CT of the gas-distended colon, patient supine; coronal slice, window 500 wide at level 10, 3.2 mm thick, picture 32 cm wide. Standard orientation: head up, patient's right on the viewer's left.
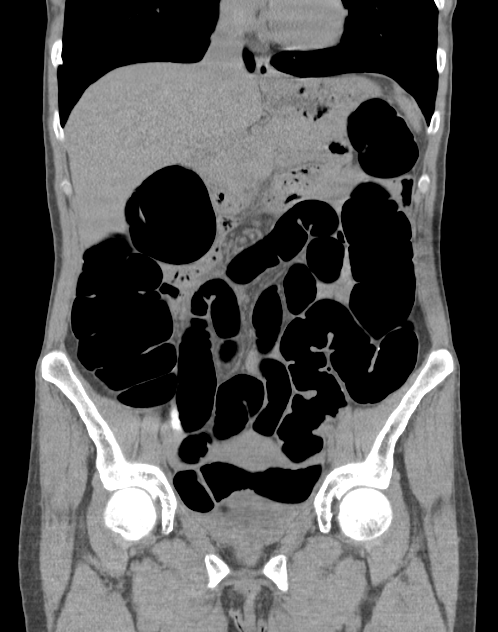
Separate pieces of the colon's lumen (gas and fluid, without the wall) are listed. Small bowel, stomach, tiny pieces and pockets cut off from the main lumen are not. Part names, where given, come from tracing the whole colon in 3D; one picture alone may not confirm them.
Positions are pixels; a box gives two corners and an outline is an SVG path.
Colon lumen: 7 pieces.
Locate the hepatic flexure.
On the patient's right, x1=127 y1=194 x2=137 y2=219, 0.6 cm wide, filled with gas; transverse colon running into the hepatic flexure, on the patient's right, x1=131 y1=167 x2=214 y2=262, 4.3 cm wide, gas only.
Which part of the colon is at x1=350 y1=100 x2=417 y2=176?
Splenic flexure, 2.9 cm wide, no fluid.
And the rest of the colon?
Ascending colon near the cecum, on the patient's right, x1=73 y1=243 x2=174 y2=388, 4.0 cm wide, gas-filled, no fluid.
Cecum near the ascending colon, on the patient's right, outline M168 375L173 376L174 387L173 392L167 399L148 405H132L120 399V396L127 391Z, 1.4 cm wide, no fluid.
Sigmoid colon near the descending colon, on the patient's left, outline M320 301L343 307L374 348L365 369L367 374L374 372L381 344L395 331L413 333L415 358L397 387L380 399L360 401L351 395L332 362L335 332L328 330L320 347L311 343L308 351L321 353L324 359L316 371L333 378L343 404L333 414L325 411L311 428L310 434L321 439L319 450L295 459L285 451L286 441L278 431L294 411L295 396L310 401L319 391L297 388L289 367L297 360L284 356L281 342L290 323L296 318L305 321L307 312Z, 2.3 cm wide, filled with gas.
Transverse colon, on the patient's left, x1=342 y1=185 x2=413 y2=335, 3.6 cm wide, gas only.